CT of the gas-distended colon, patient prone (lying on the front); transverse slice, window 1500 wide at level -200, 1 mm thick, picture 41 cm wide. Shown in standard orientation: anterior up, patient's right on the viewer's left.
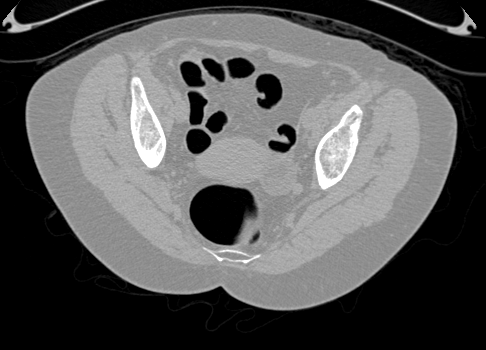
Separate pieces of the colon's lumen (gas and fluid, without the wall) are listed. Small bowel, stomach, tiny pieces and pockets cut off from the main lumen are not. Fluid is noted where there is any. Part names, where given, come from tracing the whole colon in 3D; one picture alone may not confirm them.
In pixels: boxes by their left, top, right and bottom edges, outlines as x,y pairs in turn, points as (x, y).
The slice lies about 11 cm below the iliac crests. Colon lumen: one piece.
1. Loop of colon, near the midline: (l=190, t=185, r=254, b=244); 4.4 cm wide.